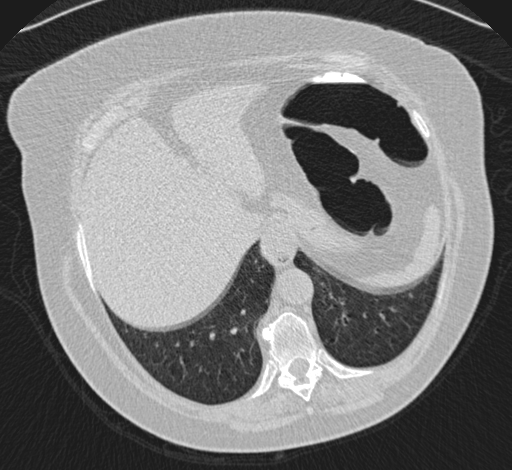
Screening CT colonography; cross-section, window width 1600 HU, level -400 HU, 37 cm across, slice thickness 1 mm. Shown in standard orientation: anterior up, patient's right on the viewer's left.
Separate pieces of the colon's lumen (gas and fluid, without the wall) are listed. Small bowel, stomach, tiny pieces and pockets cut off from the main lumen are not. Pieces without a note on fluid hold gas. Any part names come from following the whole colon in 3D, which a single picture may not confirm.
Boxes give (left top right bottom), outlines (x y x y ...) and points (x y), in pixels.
Patient prone (face down): fluid settles along the front wall.
Height: about 21 cm above the iliac crests. 2 separate pieces of colon lumen.
1. Loop of colon, on the patient's left: outline (327 73 356 76 395 100 422 139 426 155 410 161 392 158 382 149 377 136 373 139 353 127 284 116 290 100 312 79); 3.8 cm wide; 10% of it is fluid, tagged bright, near 790 HU, up to 9 mm deep, fluid at (310 73 364 84).
2. Loop of colon, on the patient's left: outline (290 127 326 134 355 156 357 170 348 179 352 184 364 180 378 188 390 211 386 226 378 227 375 230 378 232 374 231 375 223 363 231 348 226 350 231 328 213 318 188 297 160 292 145 295 140 285 132); 3.3 cm wide.